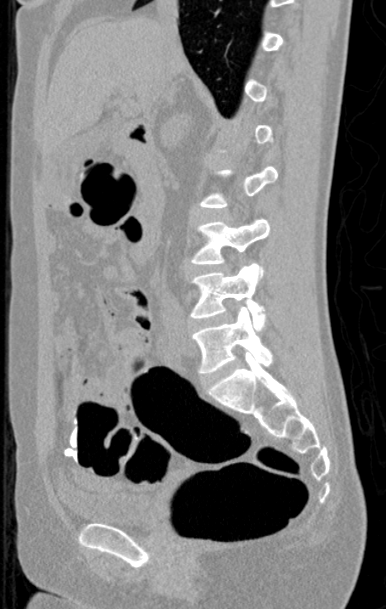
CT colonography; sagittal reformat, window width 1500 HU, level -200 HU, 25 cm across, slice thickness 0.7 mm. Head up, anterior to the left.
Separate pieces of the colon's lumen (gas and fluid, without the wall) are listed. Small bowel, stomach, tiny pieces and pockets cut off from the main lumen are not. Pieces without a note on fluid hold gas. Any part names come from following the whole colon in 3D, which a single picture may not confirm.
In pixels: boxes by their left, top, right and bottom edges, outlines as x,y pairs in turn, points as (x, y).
Patient prone (lying on the front): fluid settles along the front wall.
The plane lies 3 cm right of the midline. The open lumen of the colon shows in 6 places.
1. Sigmoid colon: outline (84,402,112,408,116,413,116,423,103,438,104,449,109,448,113,436,120,429,127,430,130,435,125,454,117,458,118,471,109,476,102,476,92,466,83,466,72,455,65,454,65,450,71,446,72,433,78,426,78,408); 2.2 cm wide; 10% of it is fluid, tagged bright, near 1030 HU, up to 9 mm deep, fluid at (l=65, t=429, r=78, b=458).
2. Transverse colon: (l=81, t=163, r=135, b=225); 2.6 cm wide.
3. Sigmoid colon: (l=125, t=435, r=169, b=482); 2.3 cm wide.
4. Sigmoid colon near the rectum: outline (154,367,168,368,187,380,199,399,234,419,239,432,249,438,248,448,223,461,196,461,145,426,136,414,131,389,135,379); 4.0 cm wide.
5. Rectum: (l=171, t=463, r=307, b=541); 4.9 cm wide.
6. Rectum near the sigmoid colon: outline (266,447,281,452,292,459,297,464,297,472,289,472,284,471,283,469,274,468,266,465,261,461,258,458,258,453,259,451,265,449); 1.1 cm wide.